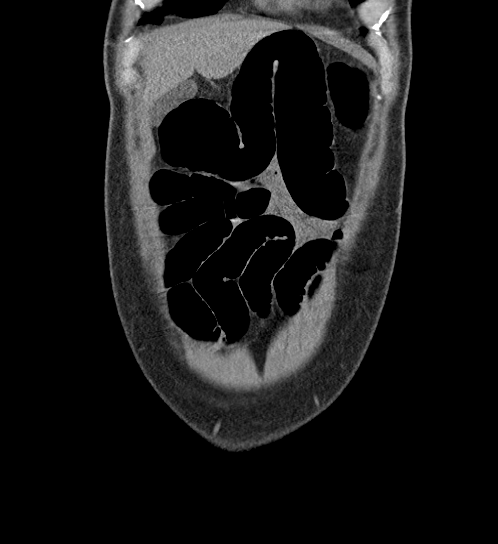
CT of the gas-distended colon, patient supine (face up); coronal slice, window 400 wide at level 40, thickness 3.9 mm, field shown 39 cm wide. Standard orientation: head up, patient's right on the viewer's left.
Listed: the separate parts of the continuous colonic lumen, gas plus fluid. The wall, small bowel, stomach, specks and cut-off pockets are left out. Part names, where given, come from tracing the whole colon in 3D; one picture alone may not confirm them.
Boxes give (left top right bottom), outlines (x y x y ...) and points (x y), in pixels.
Colon lumen: 2 pieces.
Colonic loop, across the midline, at outline (287 31 312 42 322 67 320 106 331 128 323 151 332 156 323 174 336 172 344 189 345 206 333 217 302 209 285 180 278 156 277 56 266 76 269 99 263 99 270 107 274 148 262 169 230 178 192 169 186 160 173 164 163 153 160 131 167 117 200 99 227 113 243 151 243 132 232 109 237 80 255 46): 4.7 cm wide, gas-filled, no fluid. Colonic loop, on the patient's left, at (330 65 365 124): 2.5 cm wide, gas-filled, no fluid.